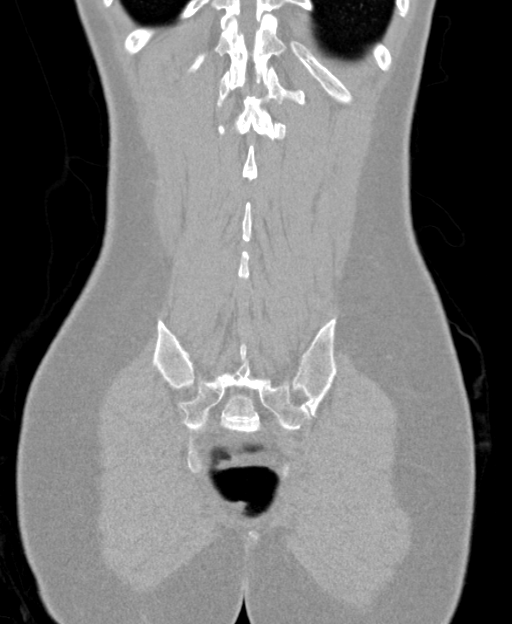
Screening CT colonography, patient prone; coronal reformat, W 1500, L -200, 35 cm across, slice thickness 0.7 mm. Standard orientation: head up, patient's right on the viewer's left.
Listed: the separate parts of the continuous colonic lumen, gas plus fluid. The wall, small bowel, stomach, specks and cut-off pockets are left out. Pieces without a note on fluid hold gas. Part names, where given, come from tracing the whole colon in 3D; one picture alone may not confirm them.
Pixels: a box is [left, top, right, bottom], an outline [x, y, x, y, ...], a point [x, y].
Colon lumen: one piece.
1. Rectum near the sigmoid colon, near the midline: [213, 467, 276, 512]; 2.5 cm wide.